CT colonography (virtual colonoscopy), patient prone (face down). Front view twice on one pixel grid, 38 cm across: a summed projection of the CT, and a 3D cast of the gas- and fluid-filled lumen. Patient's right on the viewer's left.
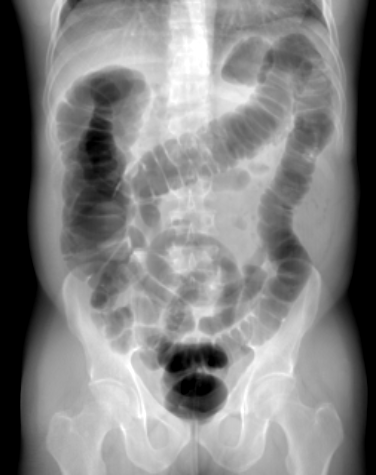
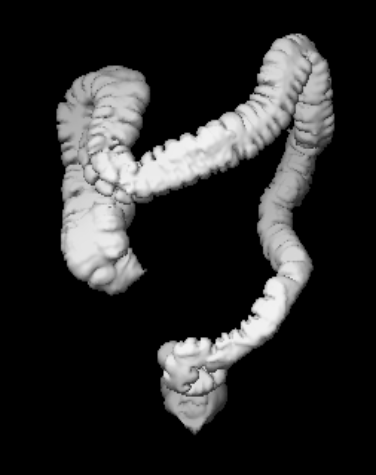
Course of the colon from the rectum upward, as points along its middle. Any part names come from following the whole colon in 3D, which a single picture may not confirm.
In pixels: boxes by their left, top, right and bottom edges, outlines as x,y pairs in turn, points as (x, y).
Rectum: (197, 425) -> (211, 399) -> (189, 392) -> (181, 377).
Upper rectum or lowest sigmoid colon: (181, 377) -> (206, 359) -> (198, 354).
Sigmoid colon: (198, 354) -> (169, 360) -> (201, 356) -> (213, 378) -> (180, 382) -> (185, 354) -> (223, 354) -> (256, 332) -> (269, 318).
Junction of the sigmoid and descending colon: (269, 318) -> (289, 287) -> (294, 260) -> (286, 253).
Descending colon: (286, 253) -> (277, 226) -> (288, 191) -> (298, 159) -> (315, 135) -> (314, 102) -> (311, 71).
Splenic flexure: (311, 71) -> (288, 57) -> (281, 79).
Transverse colon: (281, 79) -> (266, 116) -> (238, 137) -> (206, 154) -> (170, 172) -> (134, 186) -> (105, 164) -> (110, 130) -> (121, 99).
Right colic (hepatic) flexure: (121, 99) -> (104, 88) -> (83, 114).
Ascending colon: (83, 114) -> (85, 151) -> (90, 185) -> (95, 202).
Cecum-ascending junction: (95, 202) -> (92, 230).
Cecum: (92, 230) -> (103, 262) -> (108, 270).
The colon measures 147 cm along its middle. Lumen volume: 1,710 mL gas, 100 mL fluid. The largest share of the fluid, 30 mL, is in the cecum. The lumen is widest in the cecum-ascending junction (4.6 cm). Above the iliac crests, the splenic flexure rises 20 cm and the hepatic flexure 17 cm.